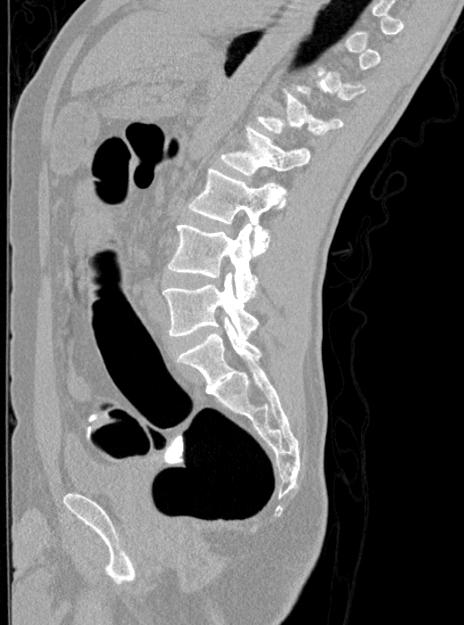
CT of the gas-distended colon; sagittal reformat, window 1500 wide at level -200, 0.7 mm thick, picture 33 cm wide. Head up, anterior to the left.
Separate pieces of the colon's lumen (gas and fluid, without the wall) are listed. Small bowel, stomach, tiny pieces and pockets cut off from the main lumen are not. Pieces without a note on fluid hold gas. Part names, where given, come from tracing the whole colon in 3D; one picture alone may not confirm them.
Boxes give (left top right bottom), outlines (x y x y ...) and points (x y), in pixels.
The fluid lies against the front wall of the bowel, so the patient is prone (face down).
The plane lies 2 cm left of the midline. 6 separate pieces of colon lumen.
1. Sigmoid colon: (92 138 130 203); 2.4 cm wide.
2. Transverse colon: outline (114 410 125 412 141 427 149 444 145 453 135 453 131 456 130 454 118 458 94 442 92 435 98 429 121 420 110 415 109 412); 2.5 cm wide.
3. Sigmoid colon near the rectum: outline (104 252 114 254 117 286 158 349 169 375 191 401 187 416 173 426 153 424 116 385 106 367 93 327 93 304 101 298 97 291 102 286 97 282 100 271 95 257); 3.8 cm wide.
4. Sigmoid colon: outline (133 123 153 124 160 129 163 135 162 157 153 166 153 177 149 185 142 188 137 185 134 179 136 168 142 161 126 134 128 126); 2.2 cm wide.
5. Rectum: (153 409 273 519); 6.0 cm wide; about 5% fluid, contrast-tagged, about 1390 HU, up to 15 mm deep, fluid at (164 435 185 461).
6. Sigmoid colon: (168 140 177 156); 0.5 cm wide.